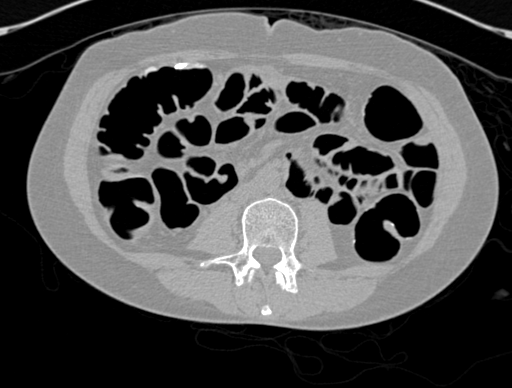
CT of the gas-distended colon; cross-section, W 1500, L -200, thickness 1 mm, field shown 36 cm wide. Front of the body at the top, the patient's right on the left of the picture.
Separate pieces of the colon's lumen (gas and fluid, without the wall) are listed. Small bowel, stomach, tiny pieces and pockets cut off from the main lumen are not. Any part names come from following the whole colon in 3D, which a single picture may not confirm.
Boxes give (left top right bottom), outlines (x y x y ...) and points (x y), in pixels.
Patient prone (face down): fluid settles along the anterior wall.
The slice lies about 4 cm above the top of the iliac crests. Colon lumen: 4 pieces.
Transverse colon running into the hepatic flexure, on the patient's right, at outline (178 63 202 65 211 75 210 86 191 106 185 104 182 108 174 93 170 97 175 110 166 113 158 102 156 113 160 121 150 133 141 134 148 144 134 144 142 151 139 157 114 152 98 139 98 133 107 130 100 126 101 119 110 114 112 100 133 77 146 78 149 68 157 72): 3.3 cm wide, under 5% fluid, contrast-tagged, about 470 HU, up to 6 mm deep, fluid at (173 63 203 70). Hepatic flexure running into the ascending colon, on the patient's right, at outline (135 178 147 181 153 201 148 202 137 198 131 200 137 208 147 214 148 218 145 223 128 229 126 231 129 237 124 238 115 231 111 224 110 220 115 208 104 205 100 201 99 189 101 182 119 182): 1.9 cm wide, gas-filled, no fluid. Descending colon, on the patient's left, at (355 194 418 260): 2.5 cm wide, filled with gas. Transverse colon, on the patient's left, at (365 86 421 140): 3.4 cm wide, gas-filled, no fluid.